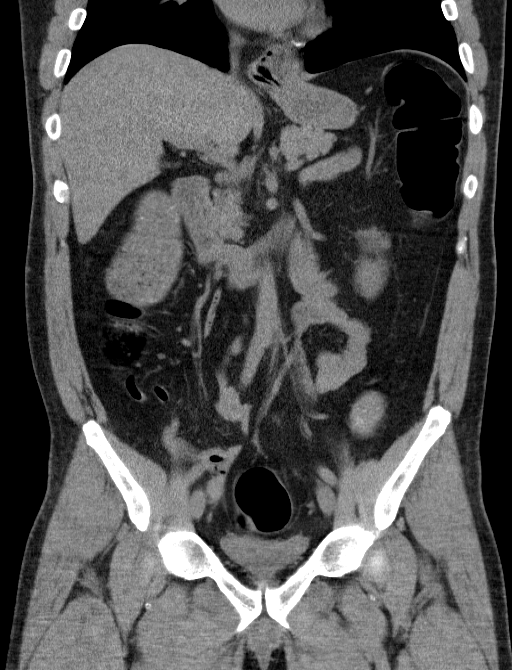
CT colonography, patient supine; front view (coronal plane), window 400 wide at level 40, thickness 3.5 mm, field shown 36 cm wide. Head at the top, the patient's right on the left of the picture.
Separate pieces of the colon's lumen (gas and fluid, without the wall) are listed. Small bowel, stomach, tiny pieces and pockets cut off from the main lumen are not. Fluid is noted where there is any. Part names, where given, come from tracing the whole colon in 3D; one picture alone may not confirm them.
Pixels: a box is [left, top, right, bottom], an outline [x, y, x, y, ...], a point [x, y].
The open lumen of the colon shows in 5 places.
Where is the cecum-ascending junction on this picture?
On the patient's right, [103, 322, 142, 362], 2.3 cm wide, both gas and fluid.
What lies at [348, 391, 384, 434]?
Junction of the sigmoid and descending colon, 2.2 cm wide, fluid-filled, almost no gas, untagged (70 HU).
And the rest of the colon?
Ascending colon near the right colic (hepatic) flexure, on the patient's right, [104, 195, 188, 315], 4.9 cm wide, fluid-filled, almost no gas, not tagged, about 40 HU.
Upper rectum or lowest sigmoid colon, near the midline, [237, 469, 288, 529], 2.7 cm wide.
Descending colon running into the left colic (splenic) flexure, on the patient's left, [387, 65, 459, 212], 3.9 cm wide.